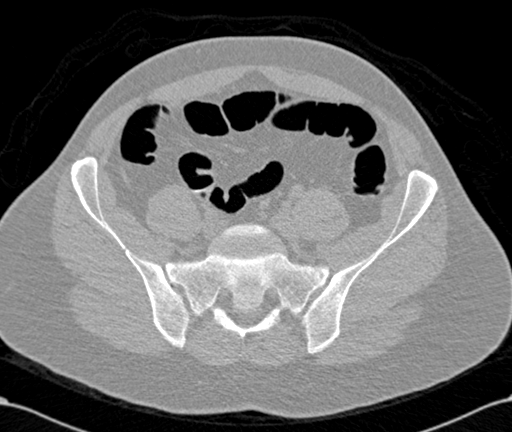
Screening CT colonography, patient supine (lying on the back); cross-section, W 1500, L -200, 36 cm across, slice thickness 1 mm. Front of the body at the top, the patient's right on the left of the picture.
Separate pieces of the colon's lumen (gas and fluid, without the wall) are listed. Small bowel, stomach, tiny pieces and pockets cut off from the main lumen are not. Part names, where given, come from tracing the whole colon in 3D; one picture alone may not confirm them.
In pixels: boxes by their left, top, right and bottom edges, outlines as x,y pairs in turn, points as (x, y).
The slice lies about 5 cm below the iliac crests. Colon lumen: one piece.
1. Junction of the sigmoid and descending colon, on the patient's left: (l=354, t=146, r=384, b=193); 2.0 cm wide; gas-filled, no fluid.